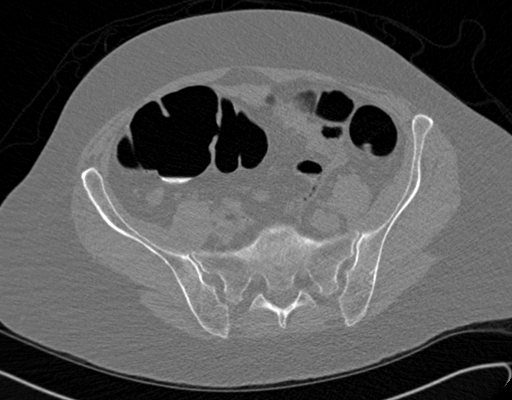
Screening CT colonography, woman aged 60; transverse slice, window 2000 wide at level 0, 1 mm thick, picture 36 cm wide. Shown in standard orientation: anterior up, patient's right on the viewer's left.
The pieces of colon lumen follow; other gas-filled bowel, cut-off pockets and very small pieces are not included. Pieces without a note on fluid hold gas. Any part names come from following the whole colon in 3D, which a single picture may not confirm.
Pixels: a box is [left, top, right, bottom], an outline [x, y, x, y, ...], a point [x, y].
The fluid lies against the back wall of the bowel, so the patient is supine (face up).
Height: about 5 cm below the iliac crests. 3 separate pieces of colon lumen.
1. Loop of colon, on the patient's right: outline [194, 86, 207, 87, 215, 94, 214, 116, 219, 128, 224, 99, 230, 102, 236, 116, 242, 113, 263, 131, 266, 150, 260, 161, 246, 167, 239, 153, 233, 170, 220, 170, 215, 159, 219, 137, 216, 133, 207, 146, 208, 164, 189, 180, 165, 181, 156, 168, 145, 168, 140, 162, 134, 167, 125, 166, 119, 160, 118, 145, 126, 138, 134, 148, 130, 125, 135, 114, 155, 102, 161, 114, 169, 117, 161, 99]; 4.4 cm wide; under 5% fluid, tagged (690 HU), up to 6 mm deep, fluid at [162, 175, 191, 182].
2. Loop of colon, on the patient's left: [317, 91, 352, 120]; 2.0 cm wide.
3. Loop of colon, on the patient's left: [350, 106, 396, 155]; 2.5 cm wide.